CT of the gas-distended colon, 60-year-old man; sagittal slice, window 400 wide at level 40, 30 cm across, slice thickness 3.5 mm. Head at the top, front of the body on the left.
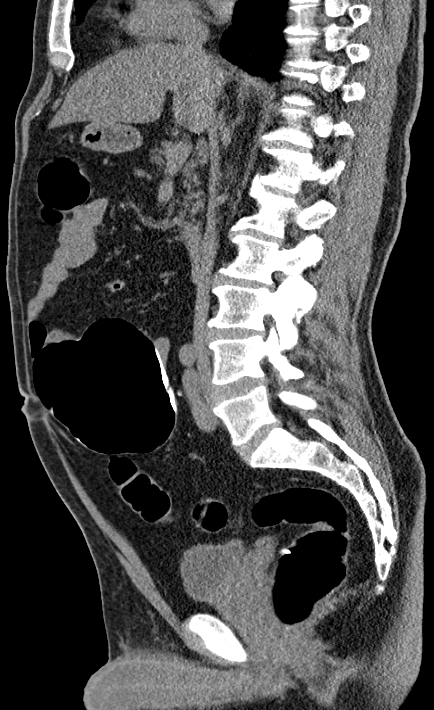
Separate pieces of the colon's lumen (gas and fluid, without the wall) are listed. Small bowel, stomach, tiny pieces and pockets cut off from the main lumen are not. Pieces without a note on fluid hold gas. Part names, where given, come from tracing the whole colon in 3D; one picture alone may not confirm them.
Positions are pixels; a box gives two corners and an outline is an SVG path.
Patient supine: fluid settles along the posterior wall.
The plane lies 1 cm right of the midline. Colon lumen: 8 pieces.
1. Colonic loop: x1=34 y1=320 x2=175 y2=452; 7.8 cm wide; a little fluid, tagged (660 HU), fluid at x1=158 y1=361 x2=175 y2=407.
2. Colonic loop: x1=39 y1=166 x2=87 y2=206; 2.7 cm wide.
3. Colonic loop: x1=45 y1=212 x2=59 y2=221; 0.7 cm wide.
4. Colonic loop: x1=111 y1=459 x2=134 y2=481; 1.4 cm wide.
5. Colonic loop: outline M141 476H144L148 480L149 487H156L157 491L165 494L168 500V505L165 507L164 511L153 520L146 519L143 516V510L140 508L136 509L134 504L126 499L123 494V490Z; 1.7 cm wide.
6. Colonic loop: x1=205 y1=504 x2=225 y2=529; 1.3 cm wide.
7. Colonic loop: outline M297 489L314 490L330 496L343 511L344 529L337 527L327 518L299 521L282 516L270 524H260L254 517L256 506L266 497Z; 2.2 cm wide.
8. Colonic loop: outline M320 533L344 539L343 552L338 555L343 574L310 602L305 616L298 620H285L280 616L275 601L281 561L290 553L289 550L299 545L301 539Z; 3.7 cm wide.